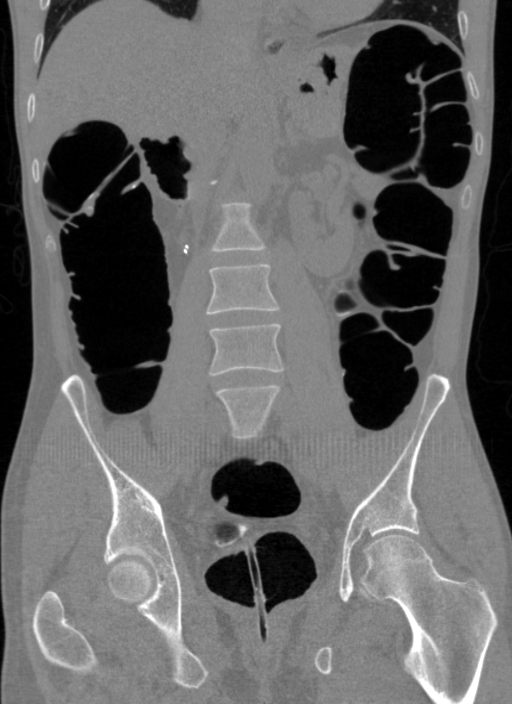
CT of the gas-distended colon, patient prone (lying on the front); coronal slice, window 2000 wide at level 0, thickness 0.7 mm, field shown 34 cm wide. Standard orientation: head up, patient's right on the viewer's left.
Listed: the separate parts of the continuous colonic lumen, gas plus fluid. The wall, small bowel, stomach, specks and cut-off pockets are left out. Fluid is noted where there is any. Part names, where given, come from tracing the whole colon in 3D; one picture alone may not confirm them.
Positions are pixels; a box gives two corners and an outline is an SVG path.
11 separate pieces of colon lumen.
1. Right colic (hepatic) flexure, on the patient's right: outline M92 122L118 127L126 141L124 150L132 149L103 177L78 209L69 211L45 196V174L47 170L53 172L49 156L59 139L75 135L80 125Z; 3.8 cm wide.
2. Ascending colon, on the patient's right: outline M135 154L138 176L119 193L132 191L141 183L149 193L151 219L163 247L166 304L171 322L166 329L164 358L144 360L133 366L160 368L151 397L140 408L116 412L104 403L96 383L99 374L92 371L82 354L85 345L79 340L69 306L72 298L81 297L73 291L71 276L76 274L67 271L63 260L61 231L68 234L66 224L79 228L72 222L74 217L94 215L96 200Z; 6.2 cm wide.
3. Rectum, near the midline: x1=206 y1=553 x2=253 y2=605; 2.6 cm wide.
4. Sigmoid colon near the rectum, near the midline: x1=212 y1=460 x2=299 y2=516; 3.5 cm wide.
5. Rectosigmoid region, near the midline: x1=215 y1=523 x2=247 y2=545; 1.4 cm wide; part gas, part fluid.
6. Rectum, near the midline: x1=256 y1=532 x2=315 y2=610; 3.5 cm wide.
7. Junction of the sigmoid and descending colon, on the patient's left: x1=340 y1=313 x2=417 y2=429; 4.0 cm wide.
8. Descending colon running into the splenic flexure, on the patient's left: outline M398 25L421 32L433 45H446L460 63L426 80L421 76L424 62L414 69V76L411 70L404 74L408 84L418 88L420 107L411 114L418 116V125L408 130L418 131L416 148L407 160L383 171H371L356 157L357 152L368 148L360 143L350 147L345 140L350 75L356 57L371 48L369 41L375 33Z; 4.5 cm wide.
9. Descending colon, on the patient's left: x1=361 y1=251 x2=444 y2=308; 2.7 cm wide.
10. Descending colon, on the patient's left: x1=373 y1=183 x2=451 y2=254; 4.0 cm wide.
11. Splenic flexure running into the transverse colon, on the patient's left: outline M457 71L464 100L437 101L428 111L461 105L467 113L470 142L451 144L468 150L461 179L444 187L430 184L423 171L408 178H395V174L409 169L414 173L421 167L428 111L426 87Z; 2.7 cm wide.